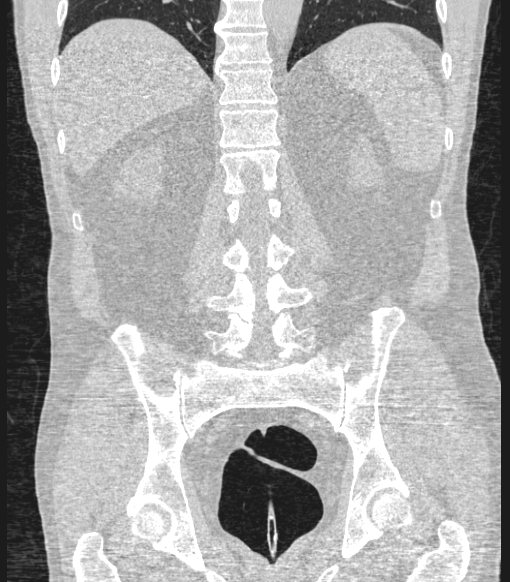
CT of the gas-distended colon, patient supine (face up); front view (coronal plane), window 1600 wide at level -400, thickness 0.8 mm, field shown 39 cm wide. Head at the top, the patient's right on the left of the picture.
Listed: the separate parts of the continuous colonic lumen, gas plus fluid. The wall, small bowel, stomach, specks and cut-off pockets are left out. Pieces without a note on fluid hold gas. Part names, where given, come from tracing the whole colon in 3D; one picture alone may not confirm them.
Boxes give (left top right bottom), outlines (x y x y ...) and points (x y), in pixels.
The open lumen of the colon shows in 2 places.
Rectum, across the midline, at outline (241 449 273 470 284 470 310 484 321 502 322 514 316 524 276 556 276 515 272 499 268 500 265 541 272 562 223 528 219 519 224 467 231 454): 4.0 cm wide, gas-filled; some tagged residue lies along the wall. Upper rectum or lowest sigmoid colon, near the midline, at outline (274 426 288 427 310 441 316 451 311 467 303 470 293 468 259 455 251 447 245 445 246 440 254 431 259 430 264 437 267 429): 2.7 cm wide.